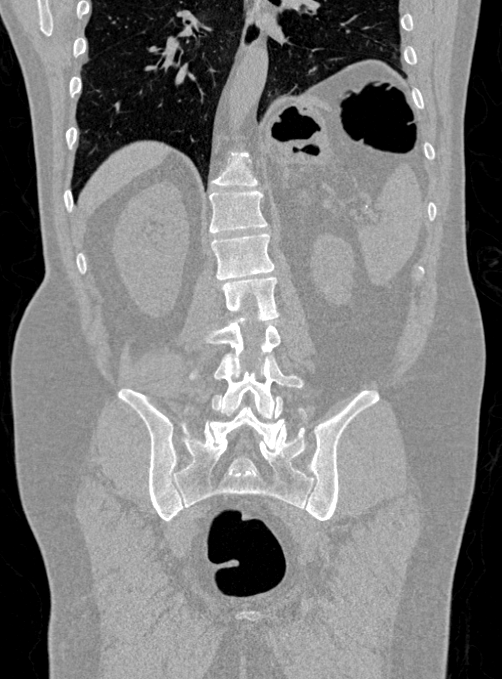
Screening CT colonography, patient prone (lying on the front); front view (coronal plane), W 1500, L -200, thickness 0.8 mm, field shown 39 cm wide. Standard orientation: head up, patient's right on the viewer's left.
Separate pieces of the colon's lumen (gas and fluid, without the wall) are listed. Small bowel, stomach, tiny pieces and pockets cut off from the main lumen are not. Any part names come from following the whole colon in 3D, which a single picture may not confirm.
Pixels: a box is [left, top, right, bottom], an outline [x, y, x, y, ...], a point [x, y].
Colon lumen: 2 pieces.
Rectum near the sigmoid colon, near the midline, at [208, 511, 285, 596]: 3.6 cm wide, no fluid. Descending colon running into the splenic flexure, on the patient's left, at [341, 83, 415, 152]: 4.2 cm wide, gas-filled, no fluid.